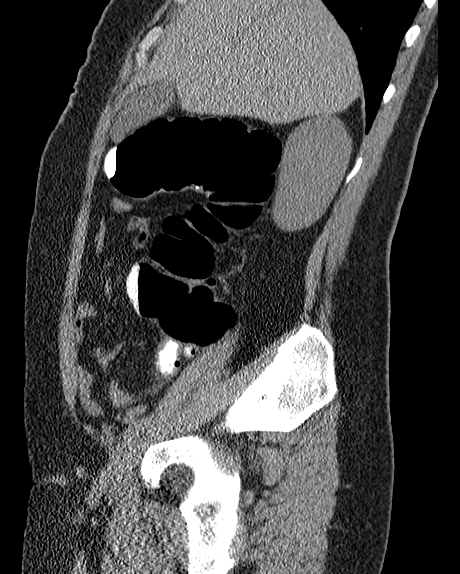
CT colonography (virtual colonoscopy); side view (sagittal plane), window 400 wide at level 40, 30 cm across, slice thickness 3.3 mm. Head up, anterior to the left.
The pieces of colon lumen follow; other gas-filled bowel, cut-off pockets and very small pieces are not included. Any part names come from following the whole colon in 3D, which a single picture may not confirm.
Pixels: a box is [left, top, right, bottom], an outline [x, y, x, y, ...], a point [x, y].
Patient prone: fluid settles along the front wall.
The plane lies 7 cm right of the midline. 5 separate pieces of colon lumen.
1. Transverse colon running into the right colic (hepatic) flexure: [104, 119, 279, 200]; 4.1 cm wide; under 5% fluid, tagged (920 HU), up to 9 mm deep, fluid at [104, 147, 117, 177].
2. Cecum: outline [136, 264, 144, 264, 162, 277, 183, 284, 187, 297, 197, 288, 206, 288, 211, 295, 207, 304, 217, 303, 230, 313, 224, 327, 202, 344, 176, 337, 167, 329, 160, 313, 138, 313, 126, 289, 126, 279]; 2.8 cm wide; about 10% fluid, tagged bright, near 280 HU, up to 11 mm deep, fluid at [126, 264, 141, 312].
3. Ascending colon near the cecum: outline [171, 219, 182, 221, 210, 247, 211, 250, 206, 251, 211, 256, 210, 268, 205, 276, 188, 276, 174, 272, 152, 256, 156, 240, 161, 235, 181, 244, 193, 244, 180, 235, 166, 231, 166, 225]; 2.1 cm wide; gas only.
4. Ascending colon: outline [196, 208, 199, 208, 200, 210, 204, 211, 220, 225, 224, 232, 223, 238, 213, 238, 207, 233, 201, 231, 196, 226, 192, 219, 189, 217, 190, 214]; 1.1 cm wide; filled with gas.
5. Right colic (hepatic) flexure running into the ascending colon: outline [209, 206, 216, 208, 224, 208, 225, 210, 254, 210, 256, 211, 256, 215, 244, 226, 235, 227, 222, 220, 210, 209]; 1.1 cm wide; gas only.